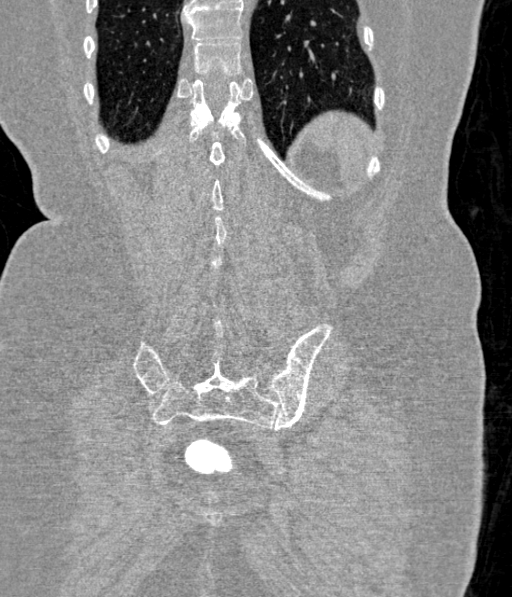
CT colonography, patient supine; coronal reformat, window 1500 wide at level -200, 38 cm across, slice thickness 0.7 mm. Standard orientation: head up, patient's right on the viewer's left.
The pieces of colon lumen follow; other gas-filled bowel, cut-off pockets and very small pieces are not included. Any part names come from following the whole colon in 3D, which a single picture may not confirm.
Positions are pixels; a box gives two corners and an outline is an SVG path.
One piece of colon lumen.
| Part | Place | Width | Content |
| --- | --- | --- | --- |
| loop of colon | x1=185 y1=439 x2=232 y2=471 | 2.4 cm | filled with fluid, tagged bright, near 1010 HU |